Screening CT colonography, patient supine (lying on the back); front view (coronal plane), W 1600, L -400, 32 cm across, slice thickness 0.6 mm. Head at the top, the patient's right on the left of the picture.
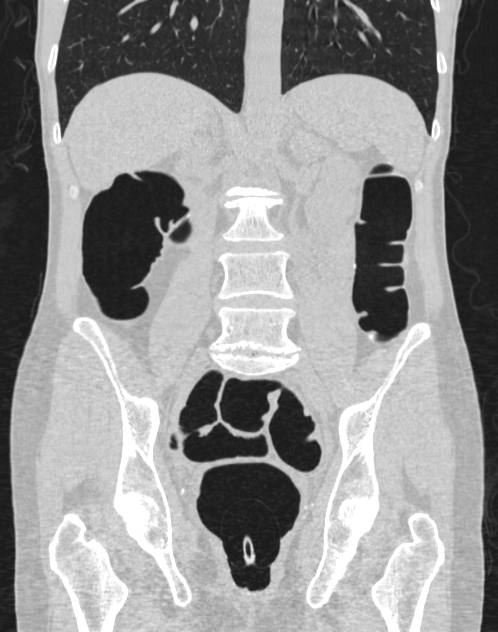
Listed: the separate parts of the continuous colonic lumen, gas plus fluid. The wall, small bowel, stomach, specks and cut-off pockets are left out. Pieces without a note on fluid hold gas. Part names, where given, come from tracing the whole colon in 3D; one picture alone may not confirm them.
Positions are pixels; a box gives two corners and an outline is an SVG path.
The open lumen of the colon shows in 6 places.
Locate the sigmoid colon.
Near the midline, x1=220 y1=379 x2=280 y2=431, 2.9 cm wide; on the patient's left, outline M283 389L295 397L302 407V414L305 417L309 416L313 422V429L304 440L315 441L320 454L317 464L308 471H301L284 461L272 440L270 422L279 408L278 400Z, 2.5 cm wide.
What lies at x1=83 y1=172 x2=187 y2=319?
Right colic (hepatic) flexure running into the ascending colon, 4.8 cm wide.
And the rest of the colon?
Right colic (hepatic) flexure, on the patient's right, x1=171 y1=222 x2=189 y2=240, 0.7 cm wide.
Rectum, across the midline, outline M255 463L271 465L285 474L299 500L292 525L279 537L276 556L267 565L268 583L251 590L235 582L223 541L202 521L197 501L208 470Z, 5.5 cm wide.
Descending colon, on the patient's left, x1=353 y1=177 x2=411 y2=338, 3.1 cm wide.